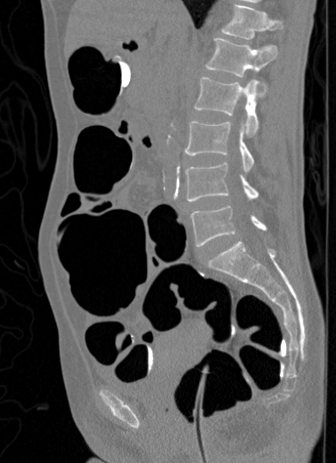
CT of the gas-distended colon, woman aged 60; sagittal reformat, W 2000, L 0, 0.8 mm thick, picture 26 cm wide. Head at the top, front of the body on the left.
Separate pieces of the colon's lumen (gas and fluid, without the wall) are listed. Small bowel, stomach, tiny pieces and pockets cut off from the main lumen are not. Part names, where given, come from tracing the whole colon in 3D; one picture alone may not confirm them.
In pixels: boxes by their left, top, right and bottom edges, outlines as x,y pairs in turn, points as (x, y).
Position: supine (face up), as the fluid layers on the back side.
The plane lies in the midline. 10 separate pieces of colon lumen.
| Part | Place | Width | Content |
| --- | --- | --- | --- |
| cecum | (l=58, t=210, r=146, b=316) | 6.2 cm | no fluid |
| transverse colon | (l=68, t=47, r=130, b=114) | 3.6 cm | fluid fills about 10%, tagged bright, near 1210 HU, up to 9 mm deep, fluid at (l=119, t=59, r=130, b=92) |
| transverse colon | (l=74, t=126, r=131, b=193) | 4.2 cm | gas-filled, no fluid |
| sigmoid colon | (l=86, t=322, r=123, b=364) | 2.3 cm | no fluid |
| sigmoid colon | (l=115, t=345, r=152, b=381) | 2.1 cm | fluid fills about 15%, tagged bright, near 1110 HU, up to 5 mm deep, fluid at (l=146, t=345, r=152, b=371) |
| sigmoid colon | outline (179,264,191,266,203,279,220,283,227,289,229,327,234,328,233,334,230,333,224,340,216,340,214,330,206,320,206,312,213,309,217,301,212,300,200,309,188,307,184,303,185,298,179,294,179,286,173,282,168,288,176,299,174,306,179,311,180,320,164,330,153,326,143,310,145,298,160,273) | 2.5 cm | gas-filled; some tagged residue lies along the wall |
| sigmoid colon | (l=148, t=205, r=185, b=261) | 2.4 cm | filled with gas |
| rectum | outline (212,350,232,357,243,379,250,389,256,391,257,396,237,400,234,405,214,410,205,416,204,393,207,375,211,372,206,363,199,371,201,373,189,416,192,420,189,420,179,409,175,393,183,376) | 3.0 cm | under 5% fluid, up to 5 mm deep, fluid at (l=251, t=389, r=257, b=397) |
| sigmoid colon near the rectum | outline (246,296,252,296,269,307,276,320,281,337,285,339,286,350,284,352,251,339,251,336,260,330,259,325,243,328,238,324,237,305) | 2.2 cm | about 5% fluid, tagged (1530 HU), up to 6 mm deep, fluid at (l=279, t=338, r=286, b=352) |
| rectum near the sigmoid colon | outline (247,345,265,353,284,365,283,375,278,377,279,380,276,384,263,389,255,382,240,356,240,350) | 2.3 cm | 5% of it is fluid, tagged bright, near 840 HU, up to 5 mm deep, fluid at (l=279, t=362, r=284, b=375) |